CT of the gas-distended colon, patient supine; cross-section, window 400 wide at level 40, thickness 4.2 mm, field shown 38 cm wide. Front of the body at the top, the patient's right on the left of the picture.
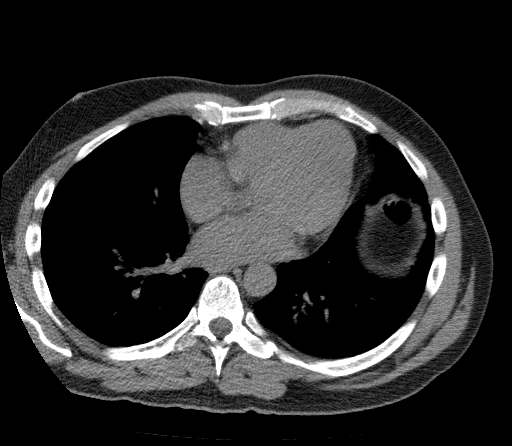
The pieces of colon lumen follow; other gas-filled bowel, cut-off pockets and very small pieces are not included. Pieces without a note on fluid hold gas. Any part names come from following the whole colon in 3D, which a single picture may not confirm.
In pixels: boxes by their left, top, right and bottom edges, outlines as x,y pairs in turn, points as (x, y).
Height: about 25 cm above the iliac crests. Colon lumen: one piece.
1. Left colic (splenic) flexure, on the patient's left: (l=387, t=206, r=404, b=219); 0.8 cm wide.